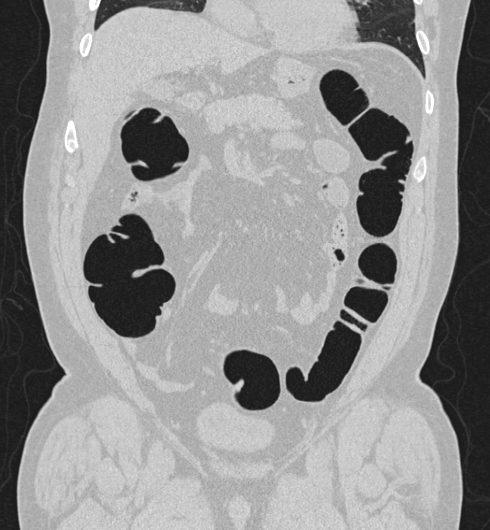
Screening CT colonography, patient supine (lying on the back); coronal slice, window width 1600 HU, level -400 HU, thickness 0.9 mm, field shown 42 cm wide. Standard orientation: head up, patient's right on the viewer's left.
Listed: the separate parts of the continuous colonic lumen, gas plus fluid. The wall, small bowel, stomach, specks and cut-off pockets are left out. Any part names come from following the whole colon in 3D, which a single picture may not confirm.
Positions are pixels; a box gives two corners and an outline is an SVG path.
Colon lumen: 9 pieces.
1. Cecum, on the patient's right: x1=84 y1=215 x2=174 y2=336; 4.8 cm wide; no fluid.
2. Hepatic flexure running into the ascending colon, on the patient's right: x1=121 y1=108 x2=188 y2=179; 3.8 cm wide; gas only.
3. Sigmoid colon near the rectum, near the midline: x1=224 y1=351 x2=279 y2=409; 3.1 cm wide; no fluid.
4. Sigmoid colon near the descending colon, on the patient's left: outline M336 322H341L360 337L358 350L348 370L338 385L321 399L296 398L287 388L288 371L296 367L303 380H308L313 365L319 361L326 337L335 330Z; 2.8 cm wide; filled with gas.
5. Left colic (splenic) flexure, on the patient's left: outline M333 70L343 71L352 77L357 84L353 90L360 89L367 100L364 109L344 124L328 109L320 90L321 80Z; 2.9 cm wide; gas only.
6. Junction of the sigmoid and descending colon, on the patient's left: x1=341 y1=310 x2=366 y2=329; 0.6 cm wide; gas-filled, no fluid.
7. Junction of the sigmoid and descending colon, on the patient's left: x1=345 y1=287 x2=387 y2=321; 2.4 cm wide; gas only.
8. Descending colon, on the patient's left: outline M372 108L401 123L408 132L404 143L411 141L412 145L405 178L397 179L403 186L398 191L400 211L392 230L384 235L370 234L361 224L357 199L364 192L359 188V181L371 170H385L387 166L382 163L398 150H387L374 160L368 159L349 131Z; 3.6 cm wide; no fluid.
9. Descending colon, on the patient's left: x1=359 y1=244 x2=396 y2=283; 3.0 cm wide; filled with gas.